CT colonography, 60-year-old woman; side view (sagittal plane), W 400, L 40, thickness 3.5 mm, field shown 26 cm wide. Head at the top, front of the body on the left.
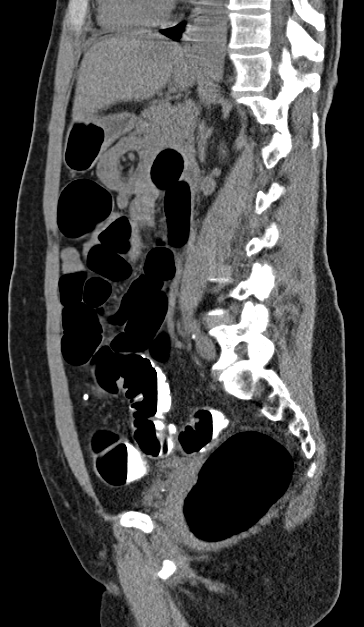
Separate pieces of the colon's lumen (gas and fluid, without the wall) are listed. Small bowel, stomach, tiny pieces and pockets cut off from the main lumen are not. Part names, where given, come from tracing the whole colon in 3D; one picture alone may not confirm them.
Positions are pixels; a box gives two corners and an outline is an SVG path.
Position: supine (lying on the back), as the fluid layers on the back side.
The plane lies 2 cm left of the midline. 8 separate pieces of colon lumen.
Transverse colon at x1=58 y1=180 x2=110 y2=231: 3.0 cm wide, gas-filled, no fluid. Sigmoid colon at x1=94 y1=434 x2=114 y2=448: 0.9 cm wide, gas only. Sigmoid colon at x1=98 y1=443 x2=145 y2=483: 2.5 cm wide, fluid fills about 40%, tagged (690 HU), up to 15 mm deep, fluid at x1=125 y1=443 x2=145 y2=481. Sigmoid colon at outline M115 356L141 357L158 368L164 376L169 391L167 395L170 398L168 408L162 411L160 416L136 415L142 412L132 406L143 402L144 392L138 391L133 396H127L129 387L124 386L126 378L123 374L119 373L117 378H112L114 390L104 387L99 370L108 359Z: 2.2 cm wide, about 20% fluid, contrast-tagged, about 860 HU, up to 13 mm deep, fluid at x1=152 y1=367 x2=170 y2=416. Sigmoid colon at outline M140 418L149 422L158 421L162 424L160 428L152 429L154 434H158V438L154 439L158 447L157 454L147 453L141 447L139 441L135 437V433L140 429V426L135 423Z: 1.2 cm wide, 10% of it is fluid, tagged bright, near 760 HU, up to 8 mm deep, fluid at x1=152 y1=421 x2=162 y2=428. Sigmoid colon at x1=154 y1=339 x2=164 y2=356: 0.7 cm wide, filled with gas. Sigmoid colon at outline M202 413H208L209 415L213 413L220 414L221 419L225 421V424L220 427L216 436L210 437L202 444L200 447L203 448V450L194 449L188 451L185 449L180 440V434H184L187 427L196 433L198 431L196 425L203 421V418L200 415Z: 1.4 cm wide, 25% of it is fluid, contrast-tagged, about 710 HU, up to 11 mm deep, fluid at x1=210 y1=414 x2=225 y2=437. Rectum at x1=185 y1=432 x2=290 y2=538: 5.3 cm wide, filled with gas.